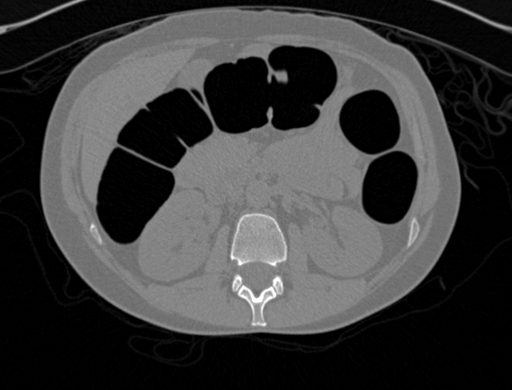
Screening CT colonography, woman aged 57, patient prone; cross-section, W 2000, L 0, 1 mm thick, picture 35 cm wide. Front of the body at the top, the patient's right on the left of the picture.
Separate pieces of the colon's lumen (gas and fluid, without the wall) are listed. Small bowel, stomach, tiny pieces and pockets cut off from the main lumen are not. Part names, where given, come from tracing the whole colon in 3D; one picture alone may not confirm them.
Boxes give (left top right bottom), outlines (x y x y ...) and points (x y), in pixels.
The slice lies about 10 cm above the top of the iliac crests. 5 separate pieces of colon lumen.
Hepatic flexure, on the patient's right, at (97 148 173 242): 4.3 cm wide, gas-filled, no fluid. Transverse colon running into the hepatic flexure, on the patient's right, at outline (175 89 189 94 208 118 211 132 189 146 176 135 185 151 169 167 119 143 118 138 140 110 150 110 148 103): 3.1 cm wide, no fluid. Transverse colon, across the midline, at (204 46 336 132): 4.2 cm wide, gas-filled, no fluid. Transverse colon, on the patient's left, at (340 90 399 153): 3.9 cm wide, filled with gas. Descending colon, on the patient's left, at (363 152 416 222): 3.5 cm wide, gas-filled, no fluid.